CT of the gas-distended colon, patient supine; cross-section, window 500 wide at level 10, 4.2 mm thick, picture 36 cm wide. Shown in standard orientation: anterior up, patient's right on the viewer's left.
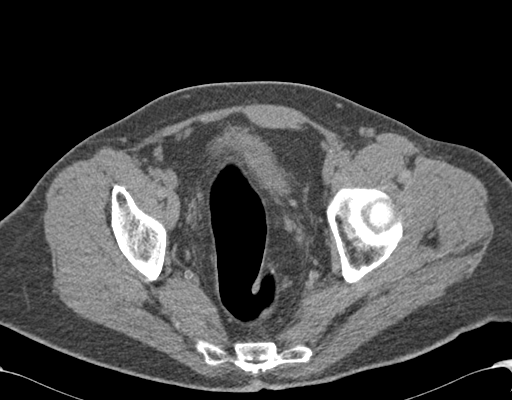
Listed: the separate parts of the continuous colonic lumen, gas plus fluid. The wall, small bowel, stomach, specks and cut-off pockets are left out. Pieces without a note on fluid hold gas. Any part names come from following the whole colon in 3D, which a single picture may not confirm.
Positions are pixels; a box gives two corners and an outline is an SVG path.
Height: about 12 cm below the iliac crests. The open lumen of the colon shows in one place.
1. Upper rectum or lowest sigmoid colon, near the midline: x1=212 y1=170 x2=270 y2=317; 3.6 cm wide.